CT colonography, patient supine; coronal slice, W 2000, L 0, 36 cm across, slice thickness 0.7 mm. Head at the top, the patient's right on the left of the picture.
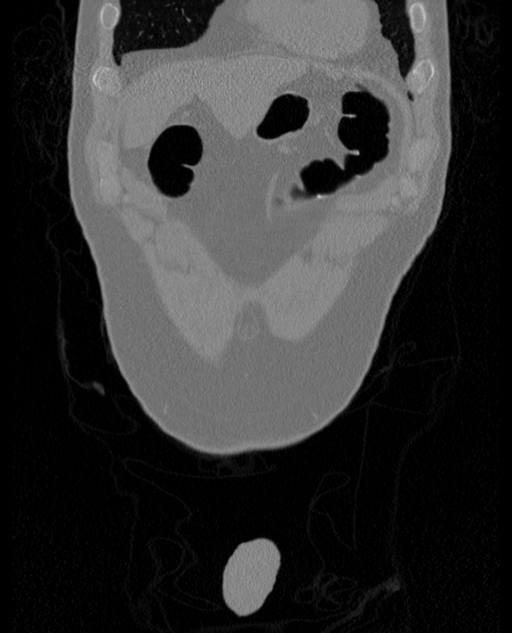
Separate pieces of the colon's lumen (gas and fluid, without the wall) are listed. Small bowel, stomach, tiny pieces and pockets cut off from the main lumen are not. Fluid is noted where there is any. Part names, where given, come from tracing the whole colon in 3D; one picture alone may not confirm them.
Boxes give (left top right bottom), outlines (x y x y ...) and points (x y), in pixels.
The open lumen of the colon shows in 2 places.
Transverse colon near the right colic (hepatic) flexure, on the patient's right, at (148 125 201 195): 2.7 cm wide. Transverse colon near the left colic (splenic) flexure, on the patient's left, at outline (349 92 367 92 384 106 388 117 384 134 386 153 367 170 353 174 334 189 309 194 301 174 305 168 313 162 322 163 329 159 344 171 348 155 360 154 357 148 348 148 338 132 343 117 357 116 343 112 343 98): 2.6 cm wide.